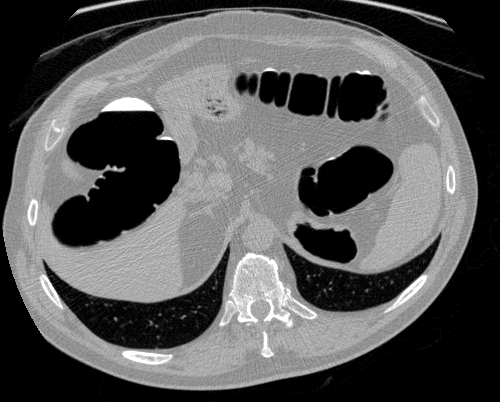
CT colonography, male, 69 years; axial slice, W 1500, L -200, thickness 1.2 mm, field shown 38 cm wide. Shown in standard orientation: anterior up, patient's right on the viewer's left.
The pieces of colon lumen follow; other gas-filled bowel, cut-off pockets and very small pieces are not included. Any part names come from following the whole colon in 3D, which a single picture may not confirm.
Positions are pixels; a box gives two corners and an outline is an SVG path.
Position: prone (face down), as the fluid layers on the front side.
The slice lies about 16 cm above the top of the iliac crests. Colon lumen: 6 pieces.
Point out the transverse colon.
Transverse colon running into the right colic (hepatic) flexure, on the patient's right, outline M125 97L145 102L160 119L162 130L154 138L176 145L177 181L166 198L158 204L154 202V210L137 225L92 244L64 243L53 229L58 209L76 196H83L88 202L90 190L100 188L95 183L106 178L105 172L121 173L126 169L109 163L101 169L87 167L70 157L68 141L75 130L95 120L107 105Z, 4.8 cm wide, 5% of it is fluid, contrast-tagged, about 1200 HU, up to 12 mm deep, fluid at x1=102 y1=97 x2=152 y2=112; near the midline, x1=237 y1=76 x2=256 y2=92, 0.7 cm wide, gas-filled, no fluid; near the midline, x1=260 y1=68 x2=289 y2=105, 1.8 cm wide, gas only; on the patient's left, x1=288 y1=74 x2=326 y2=114, 2.6 cm wide, gas-filled, no fluid; on the patient's left, x1=327 y1=70 x2=385 y2=120, 3.1 cm wide, fluid fills about 5%, tagged bright, near 420 HU, up to 5 mm deep, fluid at x1=354 y1=70 x2=373 y2=76.
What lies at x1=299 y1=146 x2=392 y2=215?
Descending colon, 3.8 cm wide, gas-filled, no fluid.